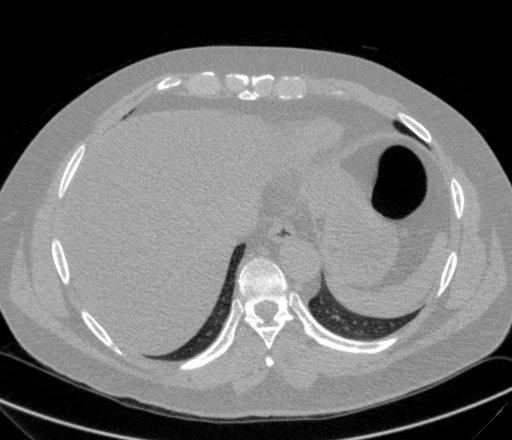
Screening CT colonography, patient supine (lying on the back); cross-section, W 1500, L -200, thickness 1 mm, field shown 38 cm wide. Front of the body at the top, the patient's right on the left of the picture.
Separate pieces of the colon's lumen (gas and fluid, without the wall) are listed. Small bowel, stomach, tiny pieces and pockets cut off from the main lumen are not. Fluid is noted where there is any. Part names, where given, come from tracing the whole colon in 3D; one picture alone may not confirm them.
Pixels: a box is [left, top, right, bottom], an outline [x, y, x, y, ...], a point [x, y].
Height: about 22 cm above the iliac crests. Colon lumen: one piece.
1. Splenic flexure, on the patient's left: [372, 146, 425, 218]; 3.6 cm wide.